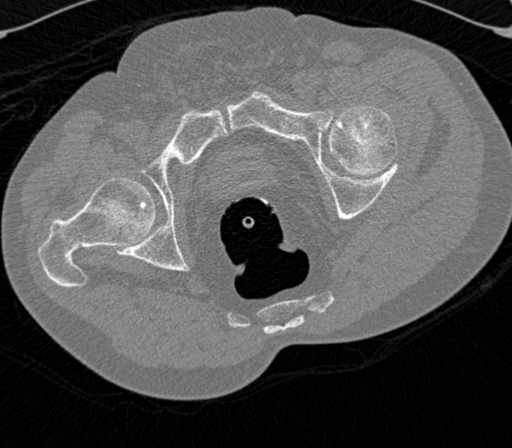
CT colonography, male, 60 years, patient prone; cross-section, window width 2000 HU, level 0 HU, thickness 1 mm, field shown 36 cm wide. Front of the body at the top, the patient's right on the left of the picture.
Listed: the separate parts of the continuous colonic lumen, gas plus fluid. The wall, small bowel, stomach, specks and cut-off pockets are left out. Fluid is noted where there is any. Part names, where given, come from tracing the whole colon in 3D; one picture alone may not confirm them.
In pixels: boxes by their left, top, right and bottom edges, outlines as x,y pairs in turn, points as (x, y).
Level: about 15 cm below the top of the iliac crests. One piece of colon lumen.
1. Rectum, near the midline: outline (246,198,259,200,270,207,270,215,275,215,282,236,277,248,288,253,300,250,308,263,301,282,264,297,247,298,237,291,236,277,243,274,248,261,235,264,221,237,226,210); 3.9 cm wide; gas-filled; some tagged residue lies along the wall.